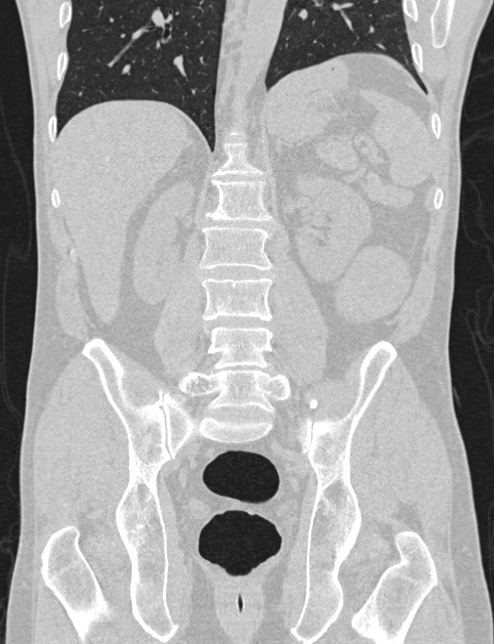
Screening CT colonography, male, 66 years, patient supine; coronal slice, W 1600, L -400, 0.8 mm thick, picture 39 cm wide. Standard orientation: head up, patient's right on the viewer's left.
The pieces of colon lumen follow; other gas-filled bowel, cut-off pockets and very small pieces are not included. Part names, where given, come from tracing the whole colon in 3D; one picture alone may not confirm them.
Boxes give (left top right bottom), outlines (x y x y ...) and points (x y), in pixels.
2 separate pieces of colon lumen.
Rectum, near the midline, at (199 511 280 574): 4.5 cm wide, no fluid. Colonic loop, near the midline, at (203 452 278 502): 3.7 cm wide, no fluid.